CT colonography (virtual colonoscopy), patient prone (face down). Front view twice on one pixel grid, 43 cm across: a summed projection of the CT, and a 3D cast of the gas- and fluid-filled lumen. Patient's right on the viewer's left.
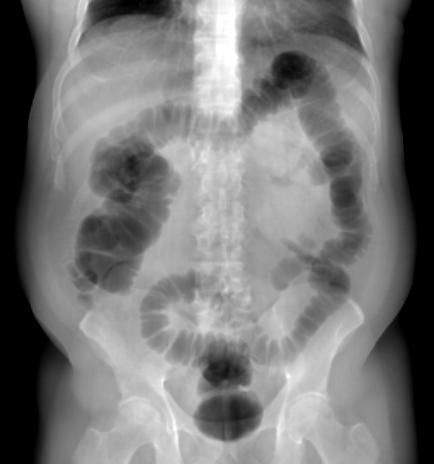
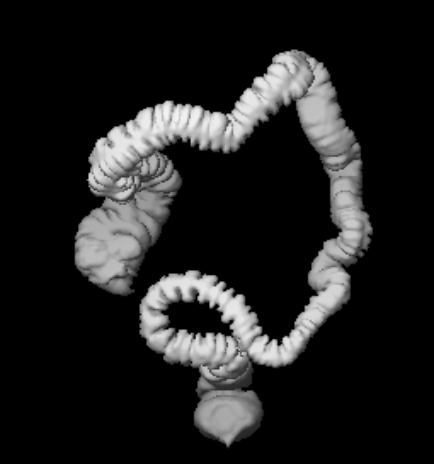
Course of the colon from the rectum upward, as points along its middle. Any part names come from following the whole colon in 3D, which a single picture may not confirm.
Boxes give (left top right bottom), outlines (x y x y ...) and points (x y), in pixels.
Rectum: (229 438) to (242 416) to (221 394) to (215 380).
Rectosigmoid region: (215 380) to (220 368) to (232 358).
Sigmoid colon: (232 358) to (200 351) to (163 342) to (151 308) to (180 285) to (216 296) to (243 322) to (263 355) to (298 341).
Sigmoid-descending junction: (298 341) to (320 311) to (340 286) to (328 281).
Descending colon: (328 281) to (340 256) to (356 230) to (346 199) to (343 172) to (338 146) to (320 113) to (313 86).
Splenic flexure: (313 86) to (289 69) to (292 73).
Transverse colon: (292 73) to (267 98) to (240 127) to (209 132) to (171 126) to (137 144) to (110 167) to (108 182).
Hepatic flexure: (108 182) to (124 165) to (148 171) to (152 180).
Ascending colon: (152 180) to (144 214) to (138 221).
Upper cecum or lowest ascending colon: (138 221) to (107 233).
Cecum: (107 233) to (105 262) to (111 270).
The colon measures 144 cm along its middle. Gas 1,430 mL, fluid 20 mL. The lumen is widest in the rectum (4.8 cm). Above the iliac crests, the splenic flexure rises 21 cm and the hepatic flexure 12 cm.